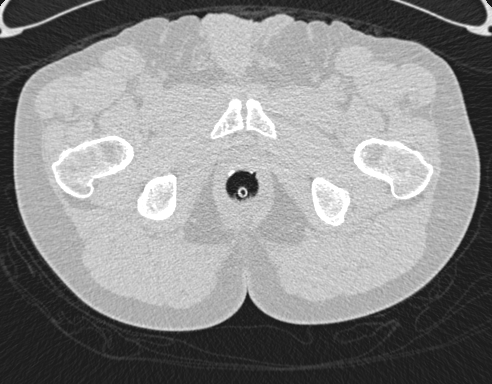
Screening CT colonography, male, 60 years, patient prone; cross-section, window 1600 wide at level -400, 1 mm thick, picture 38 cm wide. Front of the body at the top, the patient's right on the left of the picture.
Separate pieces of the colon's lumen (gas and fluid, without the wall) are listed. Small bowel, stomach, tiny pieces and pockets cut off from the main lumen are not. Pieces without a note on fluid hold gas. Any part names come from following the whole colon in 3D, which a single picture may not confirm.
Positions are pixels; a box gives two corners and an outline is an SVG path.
The slice lies about 18 cm below the top of the iliac crests. The open lumen of the colon shows in one place.
Rectum, near the midline, at x1=227 y1=171 x2=257 y2=195: 1.1 cm wide, gas-filled; some tagged residue lies along the wall.